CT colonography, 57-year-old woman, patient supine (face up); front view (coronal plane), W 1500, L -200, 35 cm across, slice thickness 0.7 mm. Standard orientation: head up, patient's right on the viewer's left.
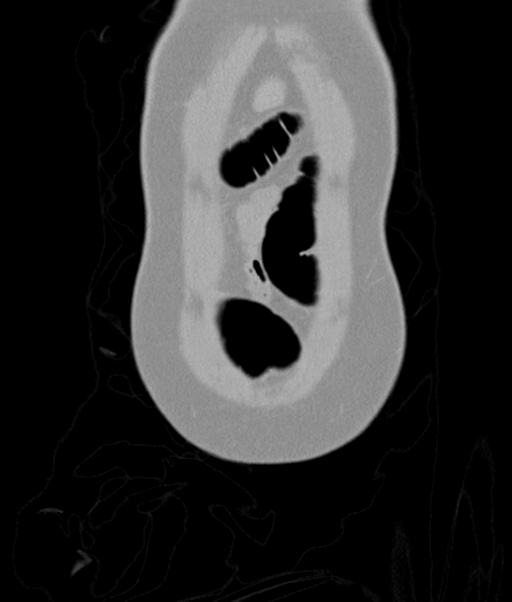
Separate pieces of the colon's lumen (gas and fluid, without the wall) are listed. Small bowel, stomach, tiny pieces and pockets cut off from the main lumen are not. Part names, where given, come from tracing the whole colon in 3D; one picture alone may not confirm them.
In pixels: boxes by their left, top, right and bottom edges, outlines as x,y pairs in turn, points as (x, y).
Colon lumen: 4 pieces.
Ascending colon, near the midline, at (l=221, t=300, r=299, b=375): 4.1 cm wide, filled with gas. Transverse colon near the hepatic flexure, near the midline, at outline (275,119,288,137,284,151,280,155,272,145,276,159,272,162,266,153,263,153,268,166,262,174,252,166,255,176,253,181,237,186,230,184,222,174,222,160,225,153,239,143,248,142,264,124): 2.0 cm wide, gas only. Transverse colon, near the midline, at outline (307,158,314,162,314,174,310,177,313,241,298,254,313,259,315,286,313,301,305,304,274,284,263,263,262,248,267,225,280,209,284,192,306,175,301,169): 3.1 cm wide, no fluid. Transverse colon, near the midline, at (l=280, t=114, r=297, b=133): 0.8 cm wide, gas-filled, no fluid.